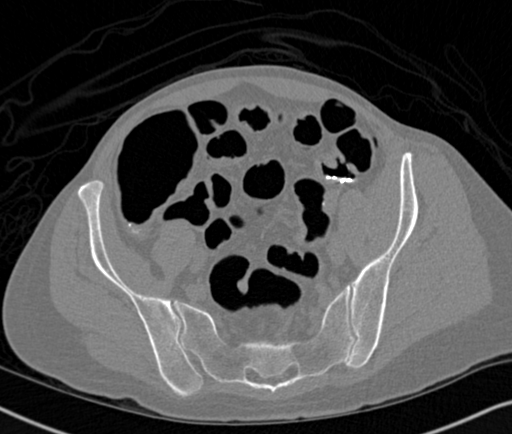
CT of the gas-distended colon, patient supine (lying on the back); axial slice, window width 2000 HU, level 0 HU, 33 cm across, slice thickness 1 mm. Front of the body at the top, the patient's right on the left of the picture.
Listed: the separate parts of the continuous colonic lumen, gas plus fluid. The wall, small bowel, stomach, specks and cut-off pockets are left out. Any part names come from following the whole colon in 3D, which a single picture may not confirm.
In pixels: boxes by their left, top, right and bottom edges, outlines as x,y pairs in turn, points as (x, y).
Level: about 6 cm below the iliac crests. The open lumen of the colon shows in 5 places.
1. Colon, on the patient's right: (l=118, t=111, r=196, b=223); 4.4 cm wide; filled with gas.
2. Colon, near the midline: outline (231,256,242,257,248,263,243,275,235,283,242,295,248,292,252,273,263,269,294,283,299,296,285,306,277,302,262,302,251,306,244,304,236,309,223,306,212,295,210,276,217,264); 2.0 cm wide; gas only.
3. Colon, on the patient's left: outline (304,179,314,181,322,187,323,192,321,195,320,210,328,219,324,232,320,235,315,235,310,240,306,239,308,227,303,219,303,213,306,209,300,200,300,196,295,191,295,184); 1.5 cm wide; gas-filled, no fluid.
4. Colon, on the patient's left: (l=323, t=160, r=353, b=177); 0.7 cm wide; gas-filled; some tagged residue lies along the wall.
5. Colon, on the patient's left: outline (354,129,362,139,368,141,370,149,369,165,362,171,359,170,354,163,346,160,345,155,337,145,337,140,340,136); 1.6 cm wide; gas only.